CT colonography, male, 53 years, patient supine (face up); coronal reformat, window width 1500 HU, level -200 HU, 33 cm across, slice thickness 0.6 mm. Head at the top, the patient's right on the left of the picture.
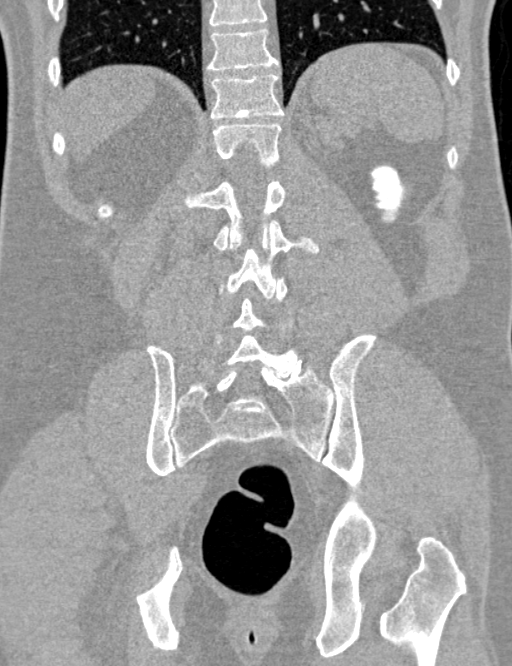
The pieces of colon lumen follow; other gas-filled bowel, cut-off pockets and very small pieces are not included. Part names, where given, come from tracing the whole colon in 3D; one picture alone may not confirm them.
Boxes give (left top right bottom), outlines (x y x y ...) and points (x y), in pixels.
The open lumen of the colon shows in 2 places.
1. Rectum near the sigmoid colon, near the midline: (203 466 293 594); 4.3 cm wide; filled with gas.
2. Descending colon, on the patient's left: (372 167 403 219); 1.6 cm wide; fluid-filled, almost no gas, tagged bright, near 680 HU.